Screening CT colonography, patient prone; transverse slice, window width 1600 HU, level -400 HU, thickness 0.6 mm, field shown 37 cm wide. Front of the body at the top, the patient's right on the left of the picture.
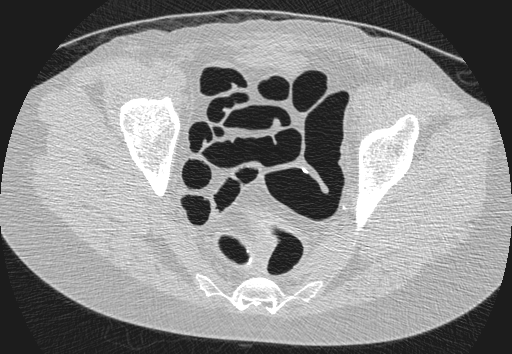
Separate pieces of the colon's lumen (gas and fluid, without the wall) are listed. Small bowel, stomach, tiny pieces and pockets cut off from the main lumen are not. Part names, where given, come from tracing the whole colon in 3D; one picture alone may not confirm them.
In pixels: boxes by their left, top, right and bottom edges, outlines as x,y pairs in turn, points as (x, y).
Level: about 9 cm below the top of the iliac crests. 3 separate pieces of colon lumen.
1. Upper rectum or lowest sigmoid colon, near the midline: outline (221,237,235,239,244,248,247,256,246,260,243,262,237,262,225,254,221,249,222,248,219,243); 1.2 cm wide; gas-filled; some tagged residue lies along the wall.
2. Sigmoid colon, on the patient's left: outline (340,92,348,95,342,112,342,138,336,162,343,184,339,186,342,187,337,193,340,194,337,207,331,215,319,219,308,217,273,196,265,175,300,169,317,183,323,194,329,194,319,172,304,156,305,122,327,97); 2.7 cm wide; gas, with bright residue at its wall.
3. Upper rectum or lowest sigmoid colon, near the midline: outline (277,232,287,233,295,237,293,238,299,241,302,250,300,257,291,268,280,273,271,273,268,270,269,260,281,241,279,238,281,236,276,234,278,233); 1.8 cm wide; no fluid.